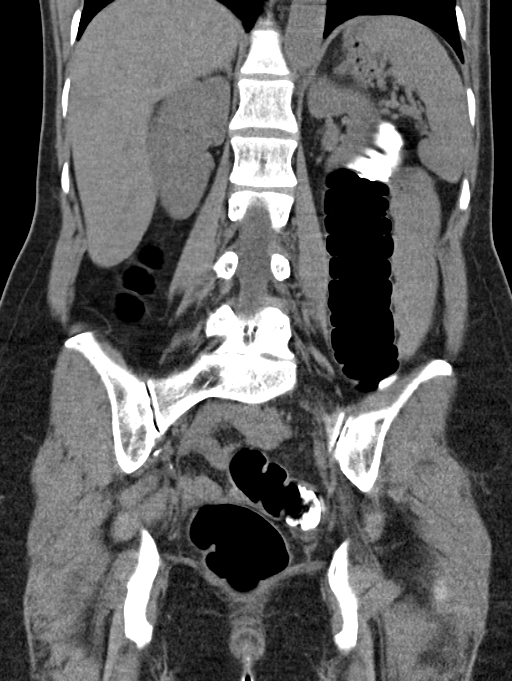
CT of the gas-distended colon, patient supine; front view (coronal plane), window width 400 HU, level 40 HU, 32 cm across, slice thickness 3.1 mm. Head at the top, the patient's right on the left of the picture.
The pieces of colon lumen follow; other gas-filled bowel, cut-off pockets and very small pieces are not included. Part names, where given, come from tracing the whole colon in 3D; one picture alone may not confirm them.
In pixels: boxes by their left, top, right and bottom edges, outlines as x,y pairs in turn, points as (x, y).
The open lumen of the colon shows in 5 places.
Loop of colon, on the patient's right, at (l=130, t=274, r=147, b=288): 0.9 cm wide, gas-filled, no fluid. Loop of colon, near the midline, at (l=192, t=506, r=286, b=584): 3.7 cm wide, no fluid. Loop of colon, near the midline, at outline (243,451,244,453,255,451,264,459,258,468,259,476,265,475,273,464,284,473,280,488,284,490,292,486,294,495,283,503,276,514,267,509,264,496,253,500,236,482,232,463): 1.7 cm wide, filled with gas. Loop of colon, on the patient's left, at (l=287, t=492, r=321, b=527): 1.8 cm wide, part gas, part fluid. Loop of colon, on the patient's left, at outline (384,122,401,141,397,168,371,182,385,187,378,195,386,205,377,217,389,222,380,235,391,240,384,260,396,365,369,384,346,373,333,345,338,327,332,322,330,284,341,278,331,274,331,261,340,256,329,251,328,237,340,232,328,230,326,219,336,213,327,212,326,201,328,192,343,190,331,186,334,176,361,174,353,165,384,151,377,142): 3.5 cm wide, fluid fills about 10%, tagged (950 HU), fluid at (l=353, t=122, r=401, b=181).